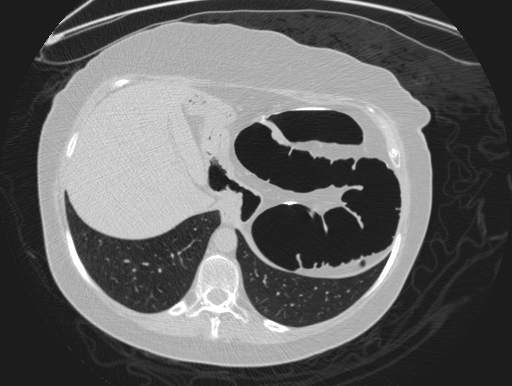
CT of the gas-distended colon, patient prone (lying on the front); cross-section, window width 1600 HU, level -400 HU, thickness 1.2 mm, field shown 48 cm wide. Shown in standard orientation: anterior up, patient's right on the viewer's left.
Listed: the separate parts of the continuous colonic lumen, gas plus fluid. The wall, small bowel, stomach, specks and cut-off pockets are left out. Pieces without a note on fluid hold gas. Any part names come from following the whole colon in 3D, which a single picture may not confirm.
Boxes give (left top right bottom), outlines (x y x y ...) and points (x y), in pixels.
The slice lies about 20 cm above the top of the iliac crests. The open lumen of the colon shows in 2 places.
1. Colonic loop, on the patient's left: outline (255 123 289 147 288 156 306 151 330 165 352 159 353 171 361 158 384 163 400 198 390 243 337 265 323 260 318 267 316 261 304 267 299 252 292 270 269 259 252 234 260 214 301 205 312 219 315 213 320 217 326 234 325 213 341 207 363 229 361 216 342 196 364 187 331 183 295 191 259 177 235 150 238 135); 4.9 cm wide; gas-filled; some tagged residue lies along the wall.
2. Colonic loop, on the patient's left: (269 107 362 143); 3.1 cm wide.
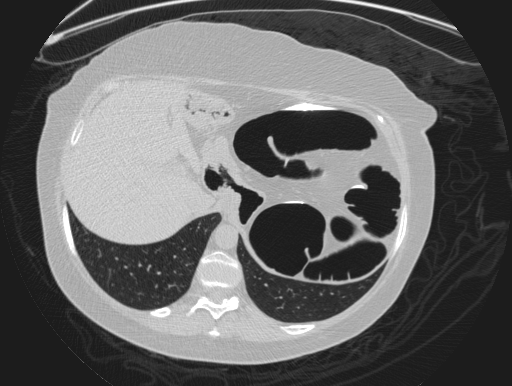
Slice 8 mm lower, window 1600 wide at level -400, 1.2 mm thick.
Colon lumen: 5 pieces.
1. Colonic loop, on the patient's left: outline (303 103 359 116 372 126 375 137 360 149 319 147 286 154 277 149 273 136 268 135 266 143 283 161 282 166 302 161 311 174 305 177 278 173 268 176 239 158 234 147 239 128 261 116); 4.4 cm wide; 5% of it is fluid, contrast-tagged, about 1010 HU, up to 9 mm deep, fluid at (285 103 332 112).
2. Colonic loop, on the patient's left: (249 204 324 275); 5.3 cm wide; gas-filled; some tagged residue lies along the wall.
3. Colonic loop, on the patient's left: outline (365 241 380 243 385 249 382 259 367 272 351 277 347 271 345 279 333 279 332 274 329 278 322 279 320 272 314 279 305 276 304 270 309 263 320 261); 2.8 cm wide.
4. Colonic loop, on the patient's left: (331 217 353 240); 1.9 cm wide.
5. Colonic loop, on the patient's left: outline (369 166 378 166 399 184 399 206 391 209 395 212 395 225 381 236 367 230 364 226 368 222 349 209 355 206 353 203 345 201 345 195 349 190 368 188 362 179 362 172); 3.2 cm wide; gas-filled; some tagged residue lies along the wall.
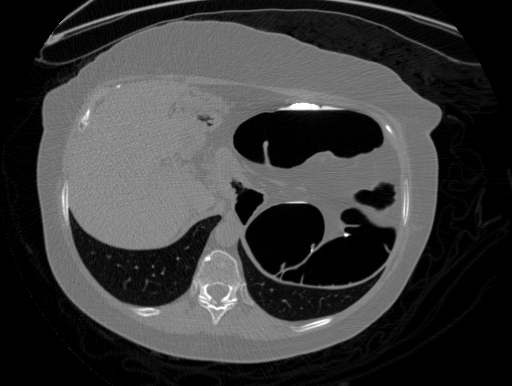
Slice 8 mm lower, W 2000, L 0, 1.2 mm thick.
Colon lumen: 4 pieces.
1. Colonic loop, on the patient's left: (234 102 382 167); 5.1 cm wide; 5% of it is fluid, tagged (1040 HU), up to 10 mm deep, fluid at (281 102 337 112).
2. Colonic loop, on the patient's left: (246 204 323 273); 5.3 cm wide; gas, with bright residue at its wall.
3. Colonic loop, on the patient's left: outline (349 209 357 210 378 228 393 229 391 248 383 244 388 254 385 260 369 275 342 284 304 283 303 274 299 282 283 279 285 272 303 265 326 243 350 236 345 228 360 226 346 223 341 218); 4.2 cm wide; gas, with bright residue at its wall.
4. Colonic loop, on the patient's left: (356 185 394 207); 1.8 cm wide.